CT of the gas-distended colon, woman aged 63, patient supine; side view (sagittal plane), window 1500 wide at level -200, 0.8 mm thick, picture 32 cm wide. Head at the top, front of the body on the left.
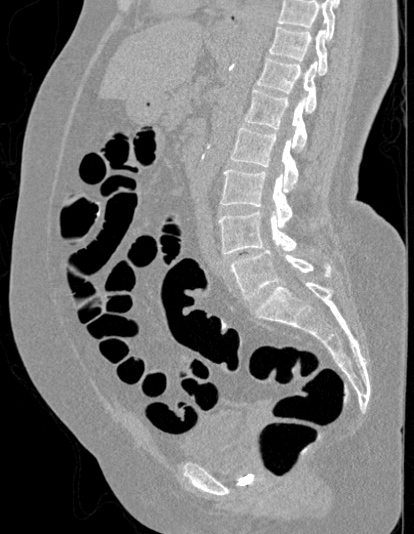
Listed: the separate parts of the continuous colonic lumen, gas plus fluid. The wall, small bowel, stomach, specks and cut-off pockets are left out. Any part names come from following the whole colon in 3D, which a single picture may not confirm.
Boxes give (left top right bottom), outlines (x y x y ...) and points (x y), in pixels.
The plane lies in the midline. 5 separate pieces of colon lumen.
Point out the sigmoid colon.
Outline (185 258 197 263 206 283 204 287 183 289 182 292 191 297 193 303 184 305 181 314 187 316 196 310 203 311 207 319 215 317 219 320 221 335 229 329 236 332 241 343 236 348 234 369 230 369 225 361 214 362 178 341 171 331 162 288 168 272), 2.6 cm wide, gas, with bright residue at its wall; sigmoid colon near the rectum, outline (264 346 273 347 277 350 291 347 298 352 309 353 316 358 317 365 309 373 302 375 302 363 299 356 290 368 291 376 286 382 280 382 276 379 277 369 275 367 269 371 266 377 256 377 250 371 250 360 255 351), 1.9 cm wide, gas only.
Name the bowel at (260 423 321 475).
Rectum, 3.1 cm wide, a little fluid, up to 5 mm deep, fluid at (315 430 321 440).
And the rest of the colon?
Transverse colon, (61 198 97 237), 2.4 cm wide, no fluid.
Rectum near the sigmoid colon, outline (325 369 333 371 342 382 341 408 333 420 320 424 308 419 274 414 273 411 281 400 295 396 307 397 309 393 304 391 303 387), 2.8 cm wide, gas, with bright residue at its wall.